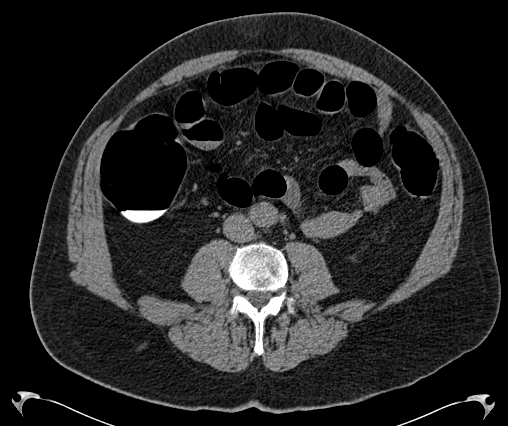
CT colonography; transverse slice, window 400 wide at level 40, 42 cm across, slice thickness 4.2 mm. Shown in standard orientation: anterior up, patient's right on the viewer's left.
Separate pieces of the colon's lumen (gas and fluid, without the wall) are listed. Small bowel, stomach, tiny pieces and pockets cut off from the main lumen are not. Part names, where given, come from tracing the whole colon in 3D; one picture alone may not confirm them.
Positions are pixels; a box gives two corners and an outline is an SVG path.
Patient supine: fluid settles along the back wall.
Level: about 2 cm above the top of the iliac crests. 3 separate pieces of colon lumen.
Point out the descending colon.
On the patient's left, x1=393 y1=133 x2=437 y2=194, 2.7 cm wide, no fluid.
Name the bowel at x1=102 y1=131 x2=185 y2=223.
Cecum near the ascending colon, 5.4 cm wide, about 10% fluid, tagged bright, near 410 HU, up to 13 mm deep, fluid at x1=122 y1=208 x2=164 y2=223.
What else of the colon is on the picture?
Cecum, on the patient's right, x1=139 y1=116 x2=174 y2=136, 1.5 cm wide, filled with gas.